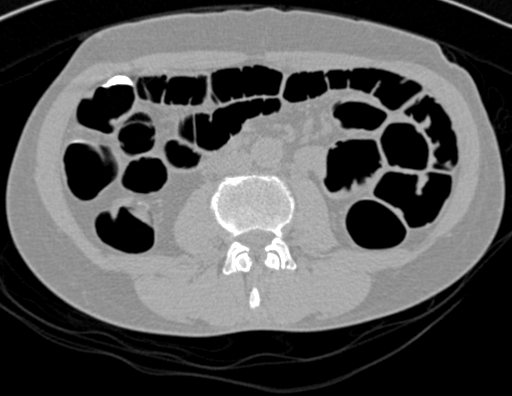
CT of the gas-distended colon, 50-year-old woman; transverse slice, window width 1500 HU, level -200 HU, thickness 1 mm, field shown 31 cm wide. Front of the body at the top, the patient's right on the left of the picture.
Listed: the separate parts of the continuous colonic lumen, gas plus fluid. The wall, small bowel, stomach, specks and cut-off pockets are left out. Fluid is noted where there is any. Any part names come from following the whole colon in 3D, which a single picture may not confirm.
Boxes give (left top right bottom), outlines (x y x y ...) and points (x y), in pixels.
Position: prone (lying on the front), as the fluid layers on the front side.
Level: about 4 cm above the top of the iliac crests. The open lumen of the colon shows in 4 places.
Transverse colon, on the patient's right, at outline (74 140 81 140 82 144 95 152 103 163 106 161 112 163 114 172 112 178 93 197 88 199 78 197 68 184 64 157 67 148): 2.4 cm wide. Transverse colon, on the patient's right, at outline (118 75 130 79 133 99 125 111 108 119 107 123 111 127 111 131 104 132 81 123 77 116 81 101 91 100 99 87 102 88 110 78): 2.1 cm wide, fluid fills about 15%, tagged (2320 HU), up to 8 mm deep, fluid at (103 75 131 88). Ascending colon, on the patient's right, at (96 207 153 252): 2.1 cm wide. Descending colon, on the patient's left, at (346 201 405 248): 2.7 cm wide.